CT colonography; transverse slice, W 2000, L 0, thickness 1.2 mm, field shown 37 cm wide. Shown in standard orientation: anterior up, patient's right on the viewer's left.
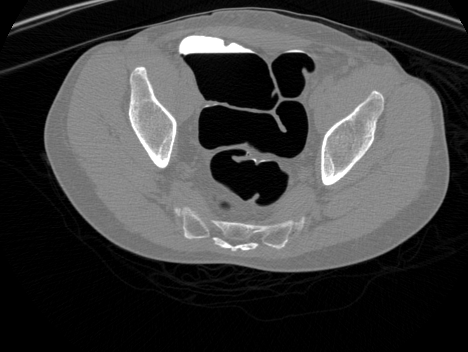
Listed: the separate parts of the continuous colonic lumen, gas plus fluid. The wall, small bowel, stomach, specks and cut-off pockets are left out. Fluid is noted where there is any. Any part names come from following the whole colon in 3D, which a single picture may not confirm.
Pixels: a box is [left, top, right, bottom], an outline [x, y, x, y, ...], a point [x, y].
Patient prone (lying on the front): fluid settles along the anterior wall.
Height: about 10 cm below the top of the iliac crests. The open lumen of the colon shows in 4 places.
1. Cecum, near the midline: [180, 35, 277, 109]; 4.5 cm wide; 20% of it is fluid, contrast-tagged, about 1270 HU, up to 17 mm deep, fluid at [180, 35, 254, 56].
2. Sigmoid colon, across the midline: [199, 101, 307, 157]; 3.0 cm wide.
3. Sigmoid colon, near the midline: outline [229, 150, 244, 151, 244, 154, 230, 156, 236, 163, 253, 161, 257, 166, 263, 162, 275, 162, 287, 176, 281, 194, 275, 200, 261, 204, 256, 202, 260, 197, 257, 191, 244, 199, 229, 186, 215, 179, 211, 161, 216, 154]; 2.6 cm wide.
4. Sigmoid colon, on the patient's left: [272, 49, 313, 97]; 2.2 cm wide.